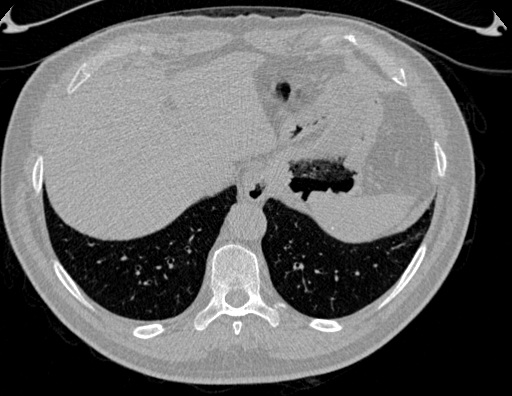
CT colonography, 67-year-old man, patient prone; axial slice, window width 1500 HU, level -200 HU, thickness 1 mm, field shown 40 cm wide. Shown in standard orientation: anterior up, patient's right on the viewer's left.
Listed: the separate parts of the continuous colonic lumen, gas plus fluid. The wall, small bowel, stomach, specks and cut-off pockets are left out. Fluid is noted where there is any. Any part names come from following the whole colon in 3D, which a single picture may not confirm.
Pixels: a box is [left, top, right, bottom], an outline [x, y, x, y, ...], a point [x, y].
Height: about 20 cm above the top of the iliac crests. One piece of colon lumen.
1. Transverse colon, on the patient's left: [280, 84, 289, 96]; 0.7 cm wide.
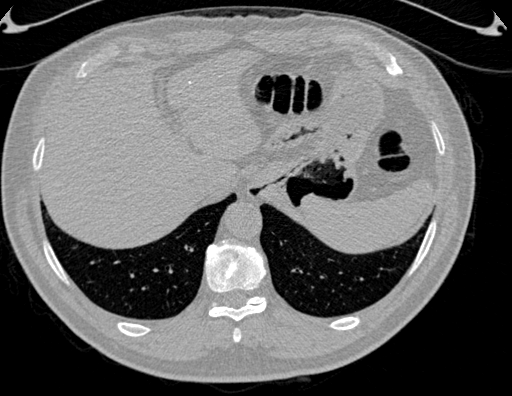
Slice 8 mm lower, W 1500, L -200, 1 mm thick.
5 separate pieces of colon lumen.
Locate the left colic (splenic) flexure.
On the patient's left, [379, 156, 408, 170], 1.1 cm wide; on the patient's left, [380, 132, 400, 154], 1.4 cm wide.
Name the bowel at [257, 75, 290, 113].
Transverse colon, 1.2 cm wide.
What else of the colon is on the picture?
Transverse colon, on the patient's left, [293, 77, 304, 112], 0.7 cm wide.
Transverse colon, on the patient's left, [307, 81, 320, 109], 1.1 cm wide.
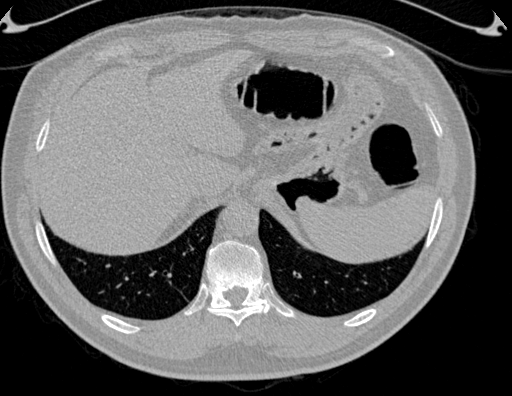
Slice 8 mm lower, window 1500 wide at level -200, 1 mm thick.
3 separate pieces of colon lumen.
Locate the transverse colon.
On the patient's left, [244, 68, 322, 118], 3.4 cm wide; on the patient's left, [327, 82, 333, 107], 0.5 cm wide.
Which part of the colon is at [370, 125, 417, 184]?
Left colic (splenic) flexure, 3.2 cm wide.